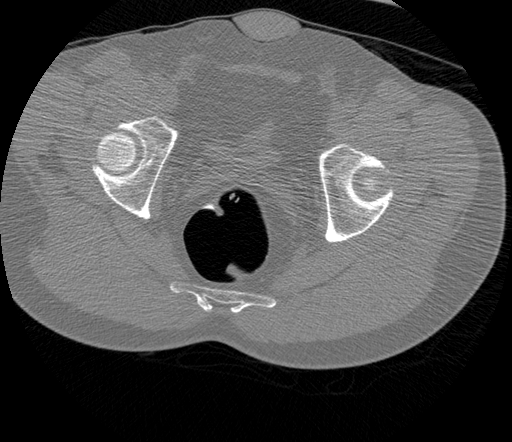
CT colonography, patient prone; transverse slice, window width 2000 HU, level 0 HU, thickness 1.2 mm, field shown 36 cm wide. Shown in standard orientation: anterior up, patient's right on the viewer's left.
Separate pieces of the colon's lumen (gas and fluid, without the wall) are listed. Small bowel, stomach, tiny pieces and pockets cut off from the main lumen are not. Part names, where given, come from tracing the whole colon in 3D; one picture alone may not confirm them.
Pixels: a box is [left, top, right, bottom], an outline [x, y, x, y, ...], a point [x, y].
The slice lies about 13 cm below the iliac crests. The open lumen of the colon shows in one place.
1. Rectum, near the midline: [184, 190, 267, 281]; 3.7 cm wide; gas, with bright residue at its wall.